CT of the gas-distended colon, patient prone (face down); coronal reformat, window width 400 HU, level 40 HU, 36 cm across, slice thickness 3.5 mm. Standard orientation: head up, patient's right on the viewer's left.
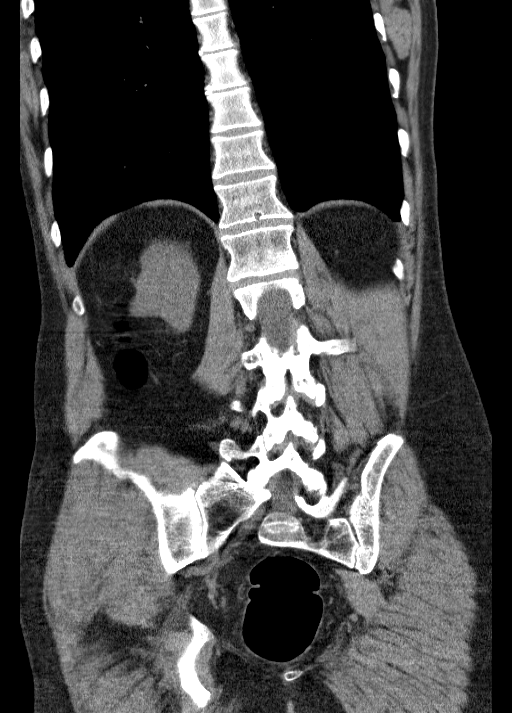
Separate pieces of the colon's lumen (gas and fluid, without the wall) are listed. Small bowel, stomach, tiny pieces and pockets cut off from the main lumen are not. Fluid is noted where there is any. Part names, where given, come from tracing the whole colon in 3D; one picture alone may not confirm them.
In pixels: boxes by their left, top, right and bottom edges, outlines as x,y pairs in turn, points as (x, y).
2 separate pieces of colon lumen.
| Part | Side | Place | Width |
| --- | --- | --- | --- |
| ascending colon | on the patient's right | (l=118, t=353, r=143, b=383) | 1.5 cm |
| rectum near the sigmoid colon | - | (l=245, t=558, r=320, b=658) | 4.8 cm |